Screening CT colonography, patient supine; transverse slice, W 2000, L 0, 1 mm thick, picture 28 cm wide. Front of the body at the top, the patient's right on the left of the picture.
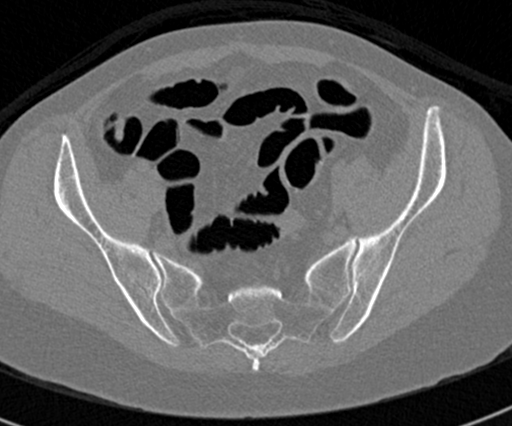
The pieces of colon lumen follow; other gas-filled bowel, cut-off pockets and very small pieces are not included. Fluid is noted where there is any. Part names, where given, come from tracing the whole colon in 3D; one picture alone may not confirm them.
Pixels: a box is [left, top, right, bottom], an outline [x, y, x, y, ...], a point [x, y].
Height: about 6 cm below the top of the iliac crests. One piece of colon lumen.
| Part | Side | Place | Width |
| --- | --- | --- | --- |
| sigmoid colon | near the midline | [285, 139, 318, 187] | 1.5 cm |